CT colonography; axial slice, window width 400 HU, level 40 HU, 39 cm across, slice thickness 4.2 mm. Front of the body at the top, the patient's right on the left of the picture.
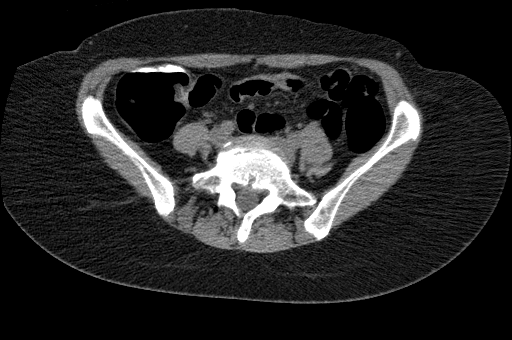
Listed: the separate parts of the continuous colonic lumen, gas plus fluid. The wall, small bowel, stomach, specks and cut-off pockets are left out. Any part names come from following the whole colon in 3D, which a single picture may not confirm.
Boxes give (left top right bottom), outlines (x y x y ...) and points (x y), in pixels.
Patient prone (lying on the front): fluid settles along the anterior wall.
Level: about 3 cm below the top of the iliac crests. The open lumen of the colon shows in 2 places.
1. Cecum, on the patient's right: (118 66 186 140); 3.2 cm wide; fluid fills about 10%, tagged bright, near 370 HU, up to 7 mm deep, fluid at (132 66 183 74).
2. Sigmoid-descending junction, on the patient's left: (347 98 383 149); 2.8 cm wide; gas only.